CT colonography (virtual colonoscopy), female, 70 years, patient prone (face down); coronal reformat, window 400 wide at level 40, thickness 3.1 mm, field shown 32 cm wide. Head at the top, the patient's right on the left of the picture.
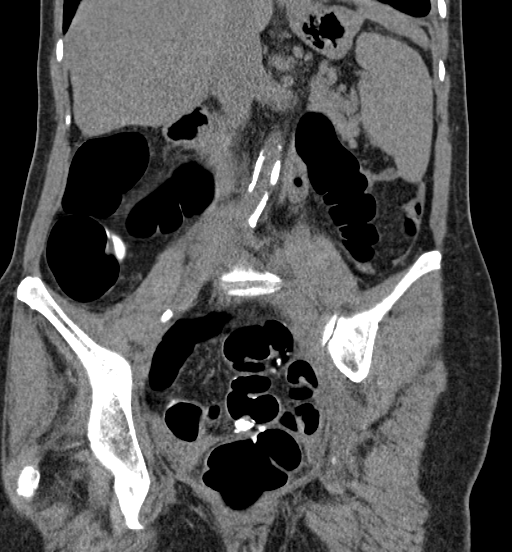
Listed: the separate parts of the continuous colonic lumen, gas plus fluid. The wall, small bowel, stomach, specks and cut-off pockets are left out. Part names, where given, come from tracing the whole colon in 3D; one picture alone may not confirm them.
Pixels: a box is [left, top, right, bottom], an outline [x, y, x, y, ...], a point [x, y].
The open lumen of the colon shows in 9 places.
| Part | Side | Place | Width | Content |
| --- | --- | --- | --- | --- |
| colon | on the patient's right | [48, 218, 117, 300] | 3.5 cm | filled with gas |
| colon | on the patient's right | [64, 134, 146, 214] | 3.4 cm | gas-filled, no fluid |
| colon | on the patient's right | outline [188, 170, 203, 174, 209, 182, 206, 203, 198, 210, 185, 213, 181, 200, 177, 198, 180, 221, 173, 228, 163, 230, 157, 218, 153, 230, 148, 233, 141, 235, 133, 231, 130, 220, 137, 207, 152, 199] | 2.1 cm | no fluid |
| colon | on the patient's right | outline [209, 320, 213, 320, 213, 326, 191, 343, 168, 385, 155, 387, 151, 379, 153, 362, 158, 348, 165, 341, 170, 330, 178, 323, 207, 324] | 1.6 cm | no fluid |
| colon | on the patient's right | [166, 405, 197, 440] | 1.6 cm | gas-filled, no fluid |
| rectum | near the midline | outline [265, 432, 286, 434, 297, 448, 298, 460, 293, 466, 280, 463, 269, 452, 265, 455, 268, 465, 284, 476, 283, 483, 264, 488, 245, 502, 234, 502, 205, 481, 204, 476, 212, 469, 209, 459, 217, 448, 235, 443, 255, 446, 259, 435] | 3.4 cm | no fluid |
| colon | near the midline | outline [268, 323, 276, 323, 285, 330, 289, 337, 288, 344, 281, 349, 270, 341, 266, 346, 267, 355, 259, 358, 258, 356, 244, 354, 238, 361, 239, 364, 248, 364, 255, 368, 236, 367, 235, 365, 238, 362, 228, 358, 225, 352, 228, 339, 242, 330, 264, 330] | 1.6 cm | gas-filled, no fluid |
| colon | near the midline | outline [253, 377, 265, 379, 267, 382, 266, 386, 262, 390, 248, 390, 244, 395, 248, 400, 257, 400, 260, 397, 267, 396, 272, 397, 276, 403, 276, 410, 271, 418, 257, 420, 248, 410, 244, 410, 238, 415, 232, 415, 229, 410, 228, 397, 235, 390, 233, 382, 240, 378] | 1.4 cm | gas only |
| colon | on the patient's left | outline [309, 117, 322, 118, 329, 124, 335, 140, 356, 161, 356, 171, 365, 179, 360, 194, 370, 196, 374, 208, 371, 217, 361, 223, 371, 225, 376, 234, 376, 240, 366, 246, 370, 251, 366, 258, 357, 256, 347, 244, 350, 238, 344, 236, 342, 229, 351, 224, 337, 222, 332, 213, 341, 202, 329, 203, 326, 196, 331, 191, 316, 189, 309, 165, 298, 151, 300, 124] | 2.7 cm | gas only |